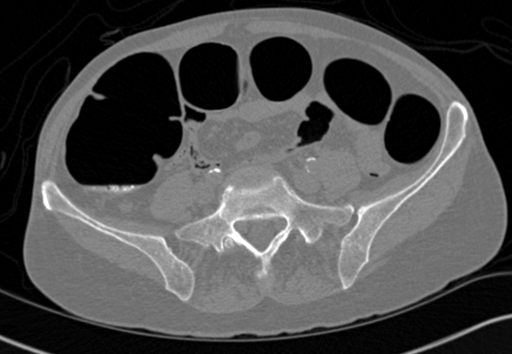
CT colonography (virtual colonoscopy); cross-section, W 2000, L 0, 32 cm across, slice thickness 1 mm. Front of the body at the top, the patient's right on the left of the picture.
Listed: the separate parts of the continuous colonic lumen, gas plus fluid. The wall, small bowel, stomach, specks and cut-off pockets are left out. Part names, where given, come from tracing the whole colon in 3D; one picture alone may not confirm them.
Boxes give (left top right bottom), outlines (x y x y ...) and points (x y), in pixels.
Patient supine (face up): fluid settles along the posterior wall.
Height: about 4 cm below the top of the iliac crests. The open lumen of the colon shows in 5 places.
1. Cecum near the ascending colon, on the patient's right: (66 53 181 191); 5.3 cm wide; under 5% fluid, tagged (260 HU), up to 5 mm deep, fluid at (86 184 139 191).
2. Transverse colon, on the patient's right: (180 43 237 109); 3.5 cm wide; filled with gas.
3. Transverse colon, near the midline: (250 37 311 100); 3.6 cm wide; gas-filled, no fluid.
4. Transverse colon, on the patient's left: (324 59 390 123); 3.2 cm wide; no fluid.
5. Junction of the sigmoid and descending colon, on the patient's left: (385 95 439 162); 3.1 cm wide; filled with gas.